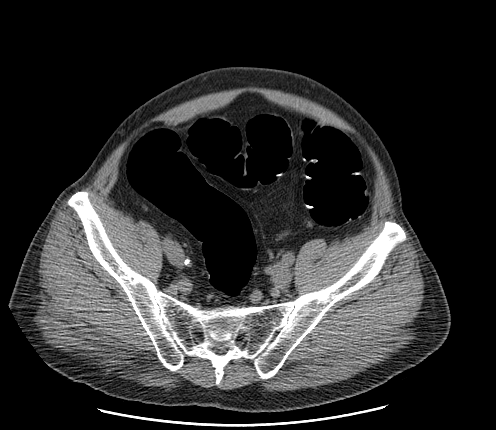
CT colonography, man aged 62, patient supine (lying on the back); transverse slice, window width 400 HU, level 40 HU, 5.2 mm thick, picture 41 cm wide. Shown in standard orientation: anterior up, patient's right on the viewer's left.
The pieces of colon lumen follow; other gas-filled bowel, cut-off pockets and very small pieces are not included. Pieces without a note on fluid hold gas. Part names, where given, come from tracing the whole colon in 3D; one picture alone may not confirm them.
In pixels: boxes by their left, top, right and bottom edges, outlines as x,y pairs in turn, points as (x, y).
The slice lies about 8 cm below the top of the iliac crests. 3 separate pieces of colon lumen.
| Part | Side | Place | Width | Content |
| --- | --- | --- | --- | --- |
| sigmoid colon near the rectum | on the patient's right | outline (158,131,173,133,179,143,174,152,184,155,204,182,237,205,248,221,255,255,245,282,234,293,213,283,204,241,141,193,130,180,128,169,133,150,141,140) | 4.4 cm | gas |
| sigmoid colon | across the midline | (l=188, t=116, r=290, b=184) | 2.9 cm | gas |
| sigmoid colon near the descending colon | on the patient's left | (l=304, t=129, r=365, b=222) | 3.8 cm | gas, with bright residue at its wall |
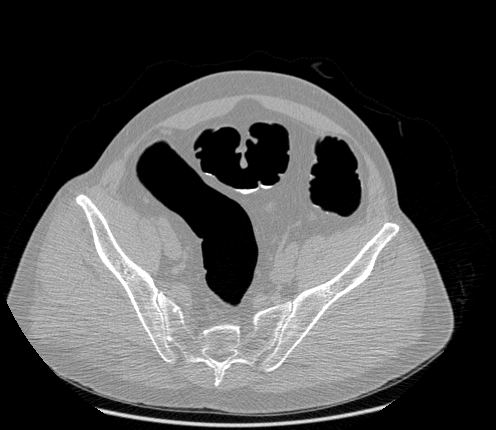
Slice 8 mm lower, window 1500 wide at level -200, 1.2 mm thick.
3 separate pieces of colon lumen.
| Part | Side | Place | Width | Content |
| --- | --- | --- | --- | --- |
| sigmoid colon near the rectum | on the patient's right | outline (159,142,167,144,206,185,236,202,250,221,257,247,256,261,250,283,236,304,225,301,208,285,203,238,138,176,140,157) | 4.5 cm | gas |
| sigmoid colon | across the midline | (l=194, t=123, r=288, b=193) | 3.0 cm | about 5% fluid, contrast-tagged, about 690 HU, fluid at (l=234, t=181, r=268, b=193) |
| sigmoid colon near the descending colon | on the patient's left | (l=310, t=137, r=360, b=215) | 3.8 cm | gas |
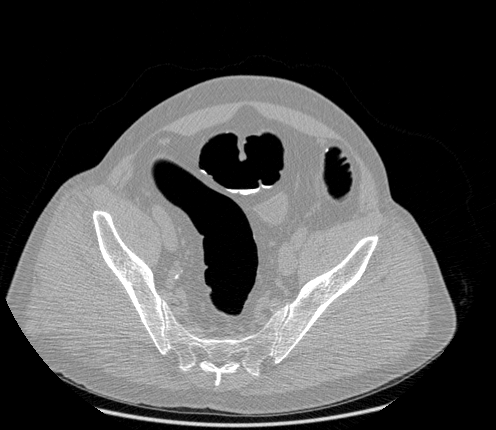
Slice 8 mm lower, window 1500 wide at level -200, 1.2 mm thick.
The open lumen of the colon shows in 3 places.
| Part | Side | Place | Width | Content |
| --- | --- | --- | --- | --- |
| stretch from the rectum to the sigmoid colon | on the patient's right | outline (164,161,231,199,248,222,257,265,239,313,225,312,213,303,212,288,205,280,205,236,156,183,154,166) | 4.2 cm | gas |
| sigmoid colon | near the midline | (l=199, t=133, r=282, b=194) | 3.1 cm | fluid fills about 5%, tagged bright, near 840 HU, fluid at (l=227, t=183, r=269, b=194) |
| sigmoid colon | on the patient's left | (l=324, t=148, r=351, b=197) | 1.9 cm | gas |